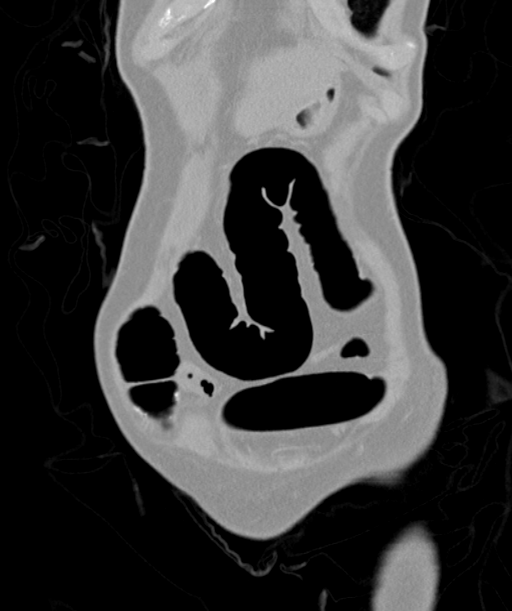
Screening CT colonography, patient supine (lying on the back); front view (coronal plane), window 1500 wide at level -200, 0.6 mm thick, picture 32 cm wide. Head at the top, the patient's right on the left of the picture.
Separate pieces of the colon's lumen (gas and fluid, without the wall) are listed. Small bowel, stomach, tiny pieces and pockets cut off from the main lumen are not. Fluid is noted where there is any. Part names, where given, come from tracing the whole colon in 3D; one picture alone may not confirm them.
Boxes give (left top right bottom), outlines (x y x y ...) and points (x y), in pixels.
4 separate pieces of colon lumen.
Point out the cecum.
On the patient's right, (117 307 178 381), 3.6 cm wide; on the patient's right, (130 382 175 415), 1.8 cm wide.
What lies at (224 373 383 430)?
Sigmoid colon, 3.2 cm wide.
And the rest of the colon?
Transverse colon, across the midline, outline (263 148 297 152 313 166 357 276 370 290 354 306 333 307 290 204 296 179 287 184 281 205 262 186 262 198 281 214 277 228 294 259 311 344 297 368 242 379 215 368 197 350 176 301 174 276 186 255 201 251 220 269 237 313 228 329 243 321 256 326 263 340 274 332 247 310 224 227 231 173 244 156), 3.4 cm wide.